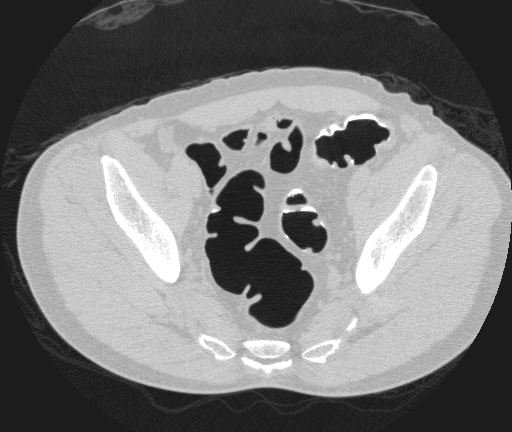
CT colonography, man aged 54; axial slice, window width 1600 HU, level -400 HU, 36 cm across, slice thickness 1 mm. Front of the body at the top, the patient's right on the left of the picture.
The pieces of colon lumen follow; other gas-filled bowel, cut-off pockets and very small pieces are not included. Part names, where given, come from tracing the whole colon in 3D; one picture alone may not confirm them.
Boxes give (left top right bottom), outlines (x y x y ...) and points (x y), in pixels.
Patient prone: fluid settles along the front wall.
The slice lies about 10 cm below the top of the iliac crests. 4 separate pieces of colon lumen.
Sigmoid colon near the rectum, near the midline, at outline (244 171 258 173 263 186 252 185 262 198 262 212 257 220 232 216 235 223 257 230 243 249 250 251 262 239 274 240 300 262 300 270 306 271 312 280 307 298 293 319 282 326 267 325 250 313 262 294 257 292 248 297 249 283 240 293 218 284 206 252 207 240 218 235 207 228 210 214 222 208 217 198 229 181): 3.5 cm wide, gas only. Sigmoid colon, on the patient's left, at (282 212 326 251): 1.9 cm wide, gas-filled; some tagged residue lies along the wall. Sigmoid colon, near the midline, at (287 195 305 203): 0.6 cm wide, gas, with bright residue at its wall. Sigmoid colon, on the patient's left, at outline (362 114 375 116 385 124 388 132 385 138 372 145 374 150 372 156 361 163 355 163 350 154 344 153 342 158 346 165 339 166 335 160 330 162 318 154 316 141 321 130 332 124 342 127 348 117): 2.5 cm wide, 20% of it is fluid, contrast-tagged, about 990 HU, fluid at (318 114 386 138).